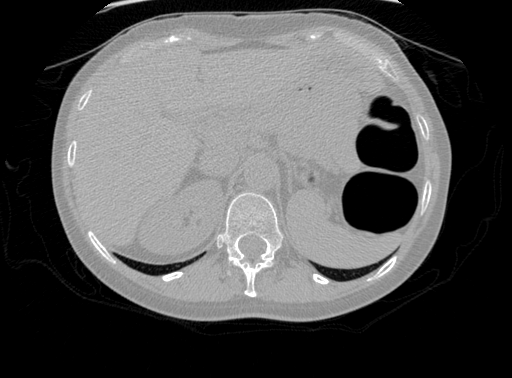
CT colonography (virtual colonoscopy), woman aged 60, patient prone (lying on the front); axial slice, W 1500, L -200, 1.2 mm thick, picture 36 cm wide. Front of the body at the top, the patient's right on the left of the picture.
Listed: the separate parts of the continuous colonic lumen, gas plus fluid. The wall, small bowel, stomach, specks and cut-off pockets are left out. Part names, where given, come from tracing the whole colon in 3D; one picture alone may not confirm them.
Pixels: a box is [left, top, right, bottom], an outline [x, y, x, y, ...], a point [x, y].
Level: about 15 cm above the iliac crests. Colon lumen: 2 pieces.
Descending colon, on the patient's left, at [343, 172, 417, 232]: 4.1 cm wide, filled with gas. Splenic flexure running into the transverse colon, on the patient's left, at outline [380, 97, 387, 98, 391, 106, 402, 108, 408, 115, 417, 157, 407, 170, 396, 171, 369, 165, 359, 157, 356, 141, 365, 127, 370, 125, 391, 131, 400, 126, 397, 122, 371, 115, 372, 103]: 2.9 cm wide, filled with gas.
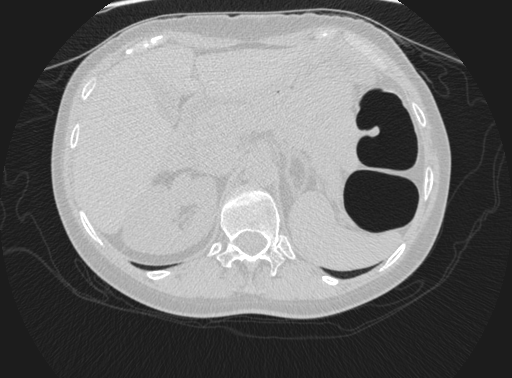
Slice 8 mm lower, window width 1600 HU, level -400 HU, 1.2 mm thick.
The open lumen of the colon shows in 2 places.
Descending colon, on the patient's left, at [344, 171, 417, 231]: 4.1 cm wide, filled with gas. Splenic flexure running into the transverse colon, on the patient's left, at [357, 90, 416, 169]: 3.0 cm wide, gas-filled, no fluid.
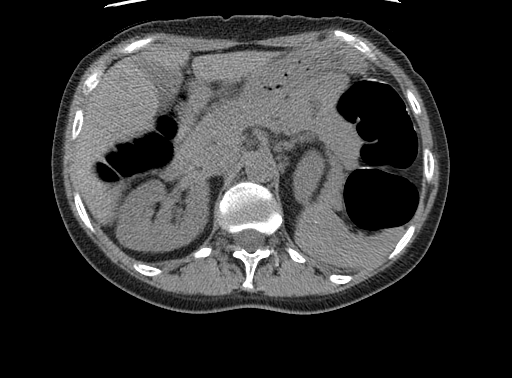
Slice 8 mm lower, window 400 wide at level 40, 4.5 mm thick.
Colon lumen: 4 pieces.
Right colic (hepatic) flexure, on the patient's right, at outline [130, 148, 135, 149, 148, 162, 143, 166, 130, 164, 129, 162, 129, 170, 125, 171, 112, 163, 115, 164, 120, 158, 124, 158, 124, 151]: 1.0 cm wide, filled with gas. Right colic (hepatic) flexure, on the patient's right, at [140, 139, 168, 159]: 1.4 cm wide, gas-filled, no fluid. Transverse colon near the splenic flexure, on the patient's left, at outline [365, 82, 388, 86, 403, 104, 416, 140, 415, 154, 407, 165, 373, 163, 363, 156, 364, 149, 377, 146, 380, 138, 376, 135, 364, 138, 358, 131, 362, 118, 357, 112, 352, 120, 348, 118, 342, 111, 341, 102, 354, 87]: 3.1 cm wide, gas only. Descending colon, on the patient's left, at [345, 170, 417, 227]: 3.9 cm wide, filled with gas.